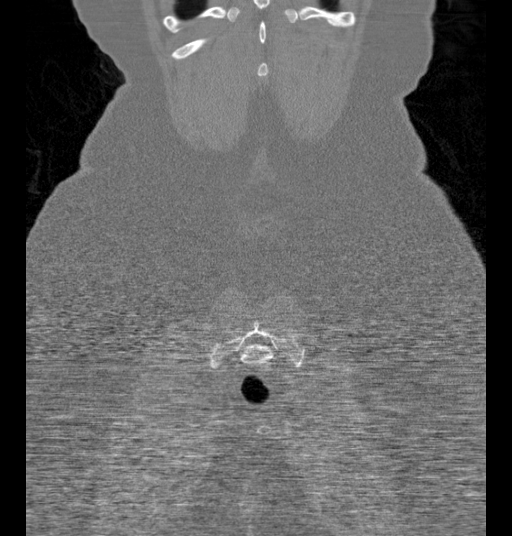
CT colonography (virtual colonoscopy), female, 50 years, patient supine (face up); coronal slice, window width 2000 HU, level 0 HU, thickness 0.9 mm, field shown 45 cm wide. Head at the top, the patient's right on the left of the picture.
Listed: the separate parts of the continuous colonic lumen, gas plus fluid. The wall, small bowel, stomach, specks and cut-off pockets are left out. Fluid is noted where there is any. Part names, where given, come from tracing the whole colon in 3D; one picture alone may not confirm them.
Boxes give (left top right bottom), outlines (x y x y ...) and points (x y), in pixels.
Colon lumen: one piece.
1. Upper rectum or lowest sigmoid colon, near the midline: (242 377 267 401); 1.7 cm wide.